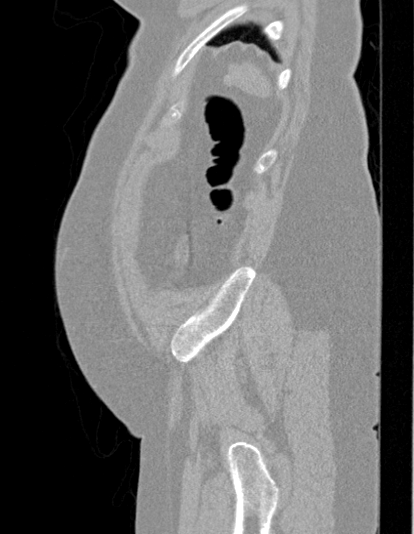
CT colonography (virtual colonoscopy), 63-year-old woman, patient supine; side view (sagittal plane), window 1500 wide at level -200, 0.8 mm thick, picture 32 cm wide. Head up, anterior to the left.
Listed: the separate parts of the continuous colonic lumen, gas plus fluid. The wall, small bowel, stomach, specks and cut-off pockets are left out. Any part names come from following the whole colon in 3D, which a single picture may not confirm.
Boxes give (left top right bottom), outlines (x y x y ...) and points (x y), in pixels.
The plane lies 12 cm left of the midline. 2 separate pieces of colon lumen.
1. Descending colon running into the left colic (splenic) flexure: (205 96 243 186); 2.6 cm wide; gas only.
2. Descending colon: (210 190 231 209); 1.4 cm wide; filled with gas.